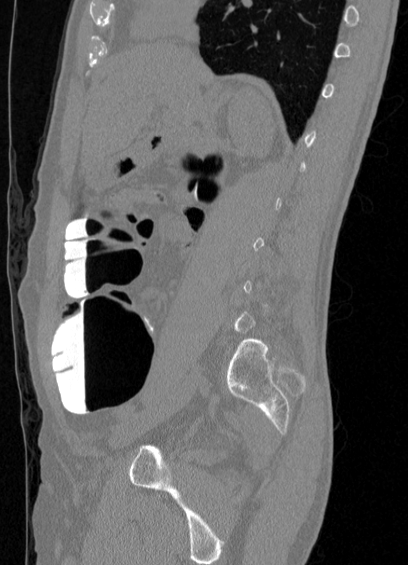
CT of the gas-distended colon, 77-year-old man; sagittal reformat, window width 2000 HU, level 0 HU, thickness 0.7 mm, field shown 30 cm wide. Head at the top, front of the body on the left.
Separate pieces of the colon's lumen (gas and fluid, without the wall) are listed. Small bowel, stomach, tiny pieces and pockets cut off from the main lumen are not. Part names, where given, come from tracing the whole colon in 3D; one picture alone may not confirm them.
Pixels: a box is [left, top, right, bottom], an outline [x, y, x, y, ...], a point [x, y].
Patient prone (lying on the front): fluid settles along the front wall.
The plane lies 3 cm right of the midline. The open lumen of the colon shows in 5 places.
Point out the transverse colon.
Outline [84, 215, 87, 220, 101, 225, 99, 230, 87, 234, 88, 242, 97, 240, 100, 243, 99, 249, 86, 253, 87, 257, 130, 249, 139, 253, 140, 270, 128, 283, 105, 281, 86, 293, 66, 292, 64, 273, 68, 260, 64, 257, 65, 230, 70, 222], 2.8 cm wide, 45% of it is fluid, contrast-tagged, about 1060 HU, up to 19 mm deep, fluid at [64, 215, 88, 293]; [110, 230, 131, 239], 0.6 cm wide, no fluid.
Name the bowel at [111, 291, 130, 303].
Ascending colon, 0.5 cm wide, no fluid.
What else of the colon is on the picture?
Cecum near the ascending colon, [51, 297, 153, 411], 7.2 cm wide, about 35% fluid, tagged (1100 HU), up to 28 mm deep, fluid at [51, 299, 88, 411].
Right colic (hepatic) flexure, outline [213, 156, 215, 157, 214, 163, 217, 165, 220, 159, 221, 165, 215, 173, 213, 172, 212, 174, 211, 173, 206, 176, 207, 179, 212, 181, 217, 188, 216, 193, 211, 200, 206, 201, 202, 200, 198, 196, 198, 179, 203, 176, 197, 170, 196, 172, 195, 170, 189, 169, 188, 162, 190, 159, 203, 162, 209, 157], 1.4 cm wide, gas only.